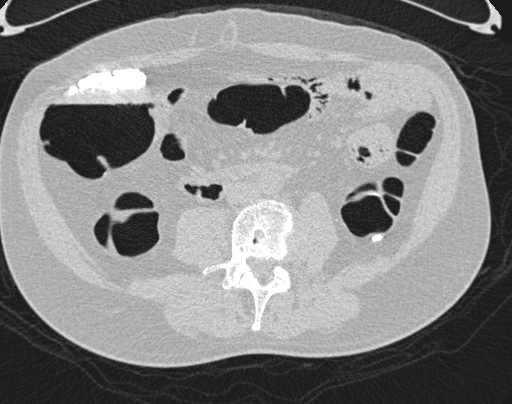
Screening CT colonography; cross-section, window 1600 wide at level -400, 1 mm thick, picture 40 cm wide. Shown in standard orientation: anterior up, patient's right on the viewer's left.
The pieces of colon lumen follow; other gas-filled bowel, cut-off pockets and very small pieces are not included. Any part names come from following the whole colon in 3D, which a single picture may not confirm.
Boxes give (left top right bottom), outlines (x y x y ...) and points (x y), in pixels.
Patient prone (lying on the front): fluid settles along the front wall.
Height: about 1 cm above the iliac crests. Colon lumen: 10 pieces.
| Part | Side | Place | Width | Content |
| --- | --- | --- | --- | --- |
| cecum near the ascending colon | on the patient's right | (40 67 153 177) | 6.4 cm | fluid fills about 30%, tagged (820 HU), up to 31 mm deep, fluid at (50 67 150 106) |
| hepatic flexure running into the ascending colon | on the patient's right | (95 215 109 244) | 1.0 cm | filled with gas |
| ascending colon near the hepatic flexure | on the patient's right | (112 212 158 255) | 2.7 cm | no fluid |
| ascending colon near the cecum | on the patient's right | (116 193 152 208) | 1.2 cm | no fluid |
| transverse colon | across the midline | (208 85 309 133) | 3.4 cm | gas-filled, no fluid |
| descending colon | on the patient's left | (341 196 391 235) | 2.6 cm | gas-filled; some tagged residue lies along the wall |
| descending colon | on the patient's left | (383 178 402 196) | 1.2 cm | gas only |
| descending colon | on the patient's left | (384 195 399 214) | 0.8 cm | filled with gas |
| descending colon | on the patient's left | (397 113 434 152) | 2.2 cm | no fluid |
| descending colon | on the patient's left | (397 152 414 164) | 0.9 cm | no fluid |